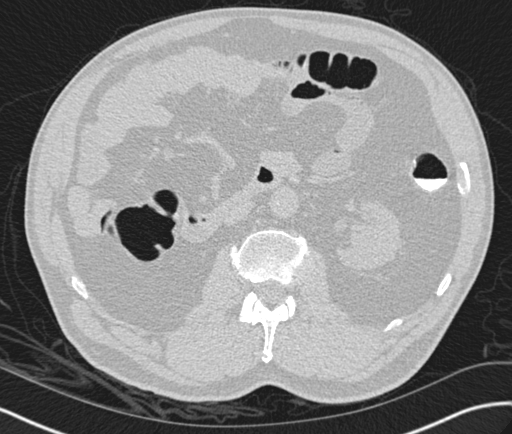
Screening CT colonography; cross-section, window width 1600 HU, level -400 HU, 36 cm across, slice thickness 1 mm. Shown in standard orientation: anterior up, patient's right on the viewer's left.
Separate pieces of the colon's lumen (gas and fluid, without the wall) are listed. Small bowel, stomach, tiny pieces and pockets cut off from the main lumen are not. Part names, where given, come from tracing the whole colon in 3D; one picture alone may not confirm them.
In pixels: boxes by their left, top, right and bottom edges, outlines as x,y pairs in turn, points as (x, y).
Patient supine (face up): fluid settles along the back wall.
The slice lies about 8 cm above the top of the iliac crests. Colon lumen: 4 pieces.
1. Colon, on the patient's right: (l=116, t=205, r=174, b=260); 2.9 cm wide; no fluid.
2. Colon, on the patient's right: (l=155, t=190, r=176, b=213); 1.2 cm wide; no fluid.
3. Colon, on the patient's left: (l=309, t=52, r=375, b=88); 1.8 cm wide; filled with gas.
4. Colon, on the patient's left: (l=413, t=154, r=446, b=190); 2.2 cm wide; fluid fills about 35%, tagged (960 HU), up to 10 mm deep, fluid at (l=415, t=177, r=446, b=190).